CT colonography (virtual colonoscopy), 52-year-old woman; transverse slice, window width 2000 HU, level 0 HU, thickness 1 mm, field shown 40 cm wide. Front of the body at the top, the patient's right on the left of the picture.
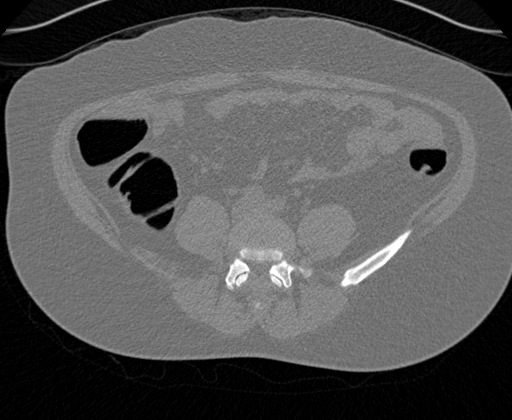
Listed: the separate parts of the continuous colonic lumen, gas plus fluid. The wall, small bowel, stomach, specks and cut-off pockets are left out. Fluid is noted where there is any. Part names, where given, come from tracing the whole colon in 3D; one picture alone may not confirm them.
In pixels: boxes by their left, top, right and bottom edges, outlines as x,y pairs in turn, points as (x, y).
Patient prone (face down): fluid settles along the front wall.
The slice lies at the top of the iliac crests. The open lumen of the colon shows in 5 places.
| Part | Side | Place | Width | Content |
| --- | --- | --- | --- | --- |
| cecum | on the patient's right | (l=78, t=100, r=146, b=165) | 3.9 cm | fluid fills about 25%, untagged (40 HU), up to 17 mm deep, fluid at (l=93, t=100, r=146, b=121) |
| ascending colon near the cecum | on the patient's right | outline (138,153,147,153,148,157,142,159,134,165,131,164,119,179,111,186,109,183,109,179,111,176,128,159) | 0.7 cm | gas |
| ascending colon | on the patient's right | outline (154,158,160,159,169,166,175,182,176,196,144,214,133,212,132,200,128,198,131,192,127,190,123,193,120,190,121,185,144,163) | 3.3 cm | gas |
| ascending colon | on the patient's right | outline (172,208,172,214,168,222,161,228,157,228,147,222,150,218) | 1.0 cm | gas |
| descending colon near the sigmoid colon | on the patient's left | (l=410, t=134, r=445, b=173) | 2.2 cm | about 40% fluid, not tagged, about 40 HU, up to 13 mm deep, fluid at (l=413, t=134, r=444, b=150) |